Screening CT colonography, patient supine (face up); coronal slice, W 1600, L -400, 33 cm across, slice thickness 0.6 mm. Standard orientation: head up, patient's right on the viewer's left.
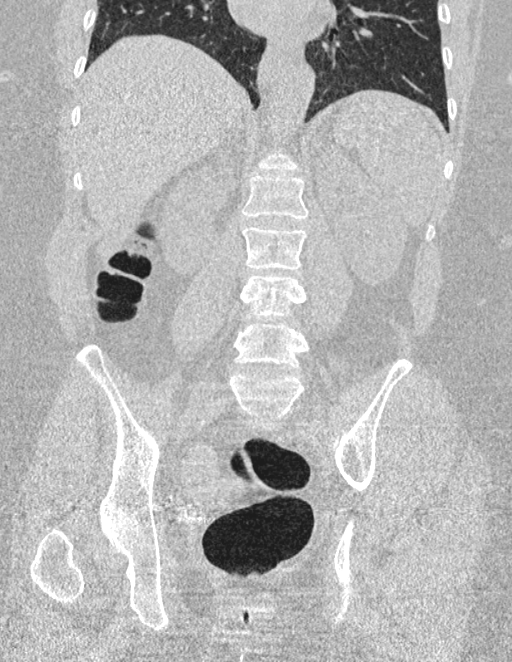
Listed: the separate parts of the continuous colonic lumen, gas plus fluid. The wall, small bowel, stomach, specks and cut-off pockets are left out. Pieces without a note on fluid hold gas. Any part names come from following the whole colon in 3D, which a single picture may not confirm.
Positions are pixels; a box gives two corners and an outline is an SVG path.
Colon lumen: 6 pieces.
1. Loop of colon, on the patient's right: x1=97 y1=271 x2=141 y2=321; 1.9 cm wide.
2. Loop of colon, on the patient's right: outline M124 251L126 252L129 258H133L135 256V258L138 259L141 256L142 258L147 259L150 265L149 273L142 278L138 275L125 272L124 270L113 267L109 261L113 256L118 254L119 252L123 254Z; 1.2 cm wide.
3. Loop of colon, on the patient's right: outline M190 476L201 477L203 480L224 479L238 486H242L241 488H237L234 493L223 501L222 504H212L213 498H200L188 491L187 479Z; 1.4 cm wide; filled with fluid, not tagged, about 90 HU.
4. Rectum, across the midline: x1=203 y1=497 x2=312 y2=573; 3.9 cm wide.
5. Loop of colon, near the midline: x1=231 y1=455 x2=245 y2=474; 0.6 cm wide.
6. Loop of colon, near the midline: x1=245 y1=440 x2=309 y2=489; 2.5 cm wide.